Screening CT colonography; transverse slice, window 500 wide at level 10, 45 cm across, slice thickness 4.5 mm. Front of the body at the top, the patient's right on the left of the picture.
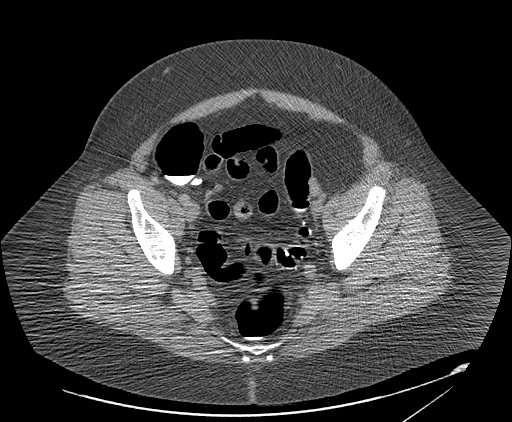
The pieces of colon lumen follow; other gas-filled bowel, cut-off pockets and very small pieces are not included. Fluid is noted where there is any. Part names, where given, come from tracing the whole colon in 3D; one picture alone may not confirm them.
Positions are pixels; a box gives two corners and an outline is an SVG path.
Position: supine, as the fluid layers on the posterior side.
Level: about 11 cm below the top of the iliac crests. The open lumen of the colon shows in 6 places.
1. Cecum, on the patient's right: x1=157 y1=124 x2=202 y2=184; 3.6 cm wide; fluid fills about 10%, tagged bright, near 1150 HU, up to 10 mm deep, fluid at x1=165 y1=173 x2=194 y2=184.
2. Sigmoid colon, on the patient's right: outline M203 232L212 233L216 240L214 241V244L216 246L220 245L225 254L226 257L224 261L217 267L221 271L223 269H237L235 271L239 272L227 274V276H233L229 279L221 280L213 277L205 269L206 267L203 265L196 252L198 247H201L206 243L205 240L199 239L201 233Z; 1.9 cm wide.
3. Rectosigmoid region, near the midline: x1=236 y1=299 x2=280 y2=335; 1.8 cm wide; gas, with bright residue at its wall.
4. Sigmoid colon, on the patient's left: x1=278 y1=251 x2=294 y2=265; 0.7 cm wide; gas, with bright residue at its wall.
5. Sigmoid colon, on the patient's left: x1=286 y1=153 x2=309 y2=206; 1.9 cm wide; gas-filled; some tagged residue lies along the wall.
6. Sigmoid colon, on the patient's left: x1=292 y1=248 x2=304 y2=255; 0.7 cm wide; gas, with bright residue at its wall.
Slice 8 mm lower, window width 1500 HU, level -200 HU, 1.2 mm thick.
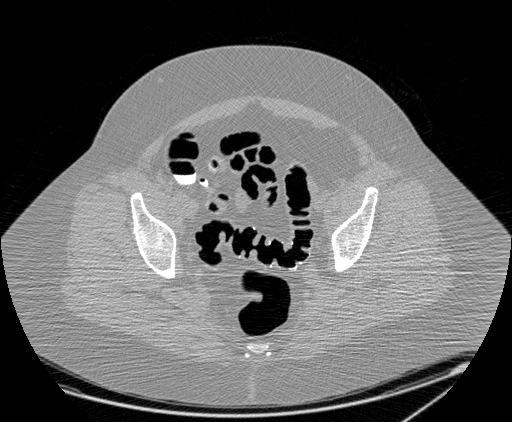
Colon lumen: 5 pieces.
1. Cecum, on the patient's right: x1=169 y1=133 x2=197 y2=158; 1.6 cm wide.
2. Cecum, on the patient's right: x1=170 y1=162 x2=195 y2=184; 1.7 cm wide; about 45% fluid, tagged (1230 HU), up to 10 mm deep, fluid at x1=173 y1=173 x2=195 y2=184.
3. Sigmoid colon, across the midline: outline M212 221L227 223L239 234L249 227L256 232L251 239L253 246L263 236L266 247L275 240L284 253L293 247L296 230H310L309 246L299 247L307 255L295 259L293 266L280 265L276 257L264 263L256 248H251L247 256L244 248L237 254L232 244L234 234L226 240L222 229L212 250L220 259L209 263L200 256L203 247L197 242L196 233Z; 1.6 cm wide; gas-filled; some tagged residue lies along the wall.
4. Rectum near the sigmoid colon, near the midline: x1=239 y1=272 x2=289 y2=334; 2.7 cm wide.
5. Sigmoid colon, on the patient's left: x1=285 y1=167 x2=309 y2=214; 1.7 cm wide.
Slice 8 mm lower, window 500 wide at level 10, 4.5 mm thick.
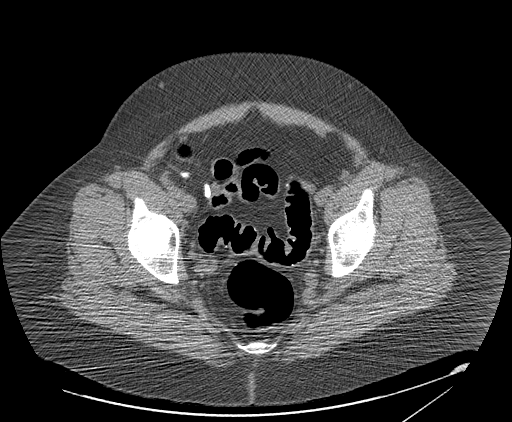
3 separate pieces of colon lumen.
1. Sigmoid colon, on the patient's right: outline M223 216L231 218L233 222L232 227L234 229L239 224L236 232L239 236L243 234L246 228H250L255 234L253 240L240 251L234 249L230 239L225 243V239L222 235L217 237L210 251H208L200 241L199 231L206 223L207 219L209 217H217L219 219Z; 1.7 cm wide.
2. Rectum, near the midline: x1=229 y1=261 x2=292 y2=321; 3.6 cm wide.
3. Sigmoid colon, on the patient's left: outline M294 188L305 196L308 203L309 212L307 215L310 220L308 227L310 237L303 256L295 261H290L288 264L275 259L269 260L266 254L273 240L268 233L269 228L274 237L283 244L282 252L286 259L294 249L288 240L293 243L298 241V237L291 233L292 227L288 222L286 211L293 204L291 200L286 199L298 195L297 192L292 191Z; 1.8 cm wide; gas-filled; some tagged residue lies along the wall.